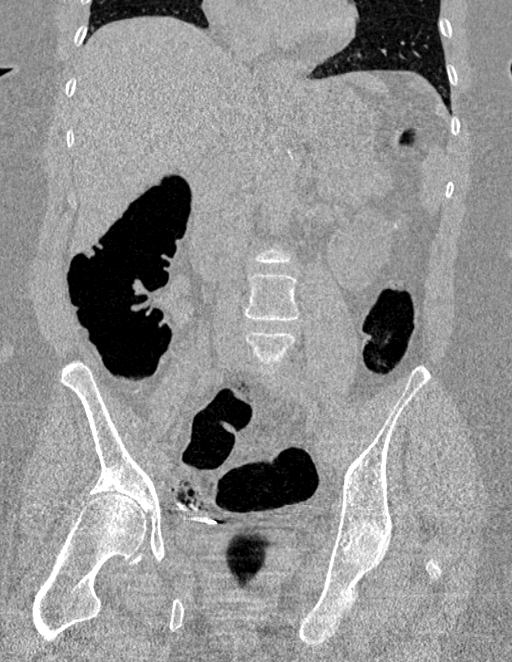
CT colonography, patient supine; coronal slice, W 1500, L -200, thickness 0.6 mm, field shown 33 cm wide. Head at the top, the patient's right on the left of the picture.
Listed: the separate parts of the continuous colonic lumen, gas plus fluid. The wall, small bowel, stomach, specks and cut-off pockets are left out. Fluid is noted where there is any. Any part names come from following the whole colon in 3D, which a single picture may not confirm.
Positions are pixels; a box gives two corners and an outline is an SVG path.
5 separate pieces of colon lumen.
1. Colon, on the patient's right: outline M172 176L182 178L189 188L185 229L180 238L174 239L172 257L159 255L168 263L162 266L167 273L166 282L149 290L139 278H134L133 294L145 295L146 299L129 307L131 312L148 308L145 317L158 309L162 317L157 327L167 325L169 341L150 375H114L91 341L89 330L81 323L77 313L80 307L72 303L68 282L71 261L79 254L92 258L96 254L93 246L102 250L104 246L99 241L131 203L159 186L164 177Z; 4.0 cm wide.
2. Colon, on the patient's right: outline M223 389H229L235 398L248 404L251 410L249 420L237 430L229 422L220 419L218 424L233 435L232 447L222 463L215 468H197L183 460V453L192 439L194 417L205 410Z; 2.5 cm wide.
3. Colon, near the midline: outline M292 447L307 453L317 475L316 488L306 499L245 512L217 504L219 480L227 472L261 462L272 465L281 452Z; 3.0 cm wide.
4. Rectum, near the midline: outline M242 539L262 543L258 544L259 547L255 545V548H248L255 554L256 551H258L260 554L258 553L256 555V558L259 560L260 566L255 572H244L241 575L244 577V579L243 577L240 578L238 576L235 569L231 568L232 564L229 562V560L237 559L235 555L229 554V549L232 550L233 546L238 545L236 543L239 542L238 540L241 541Z; 1.3 cm wide.
5. Colon, on the patient's left: x1=363 y1=289 x2=416 y2=373; 2.9 cm wide; almost all gas.